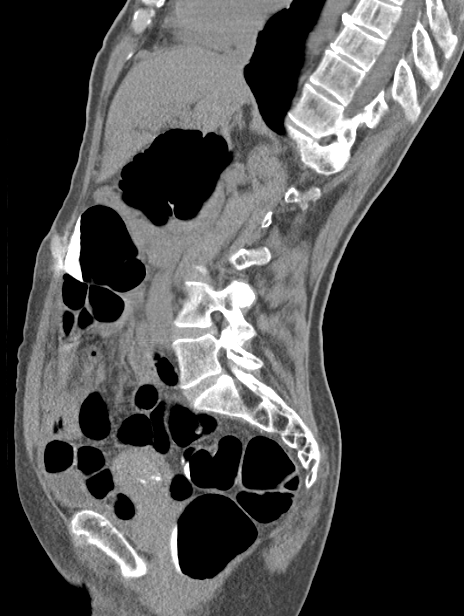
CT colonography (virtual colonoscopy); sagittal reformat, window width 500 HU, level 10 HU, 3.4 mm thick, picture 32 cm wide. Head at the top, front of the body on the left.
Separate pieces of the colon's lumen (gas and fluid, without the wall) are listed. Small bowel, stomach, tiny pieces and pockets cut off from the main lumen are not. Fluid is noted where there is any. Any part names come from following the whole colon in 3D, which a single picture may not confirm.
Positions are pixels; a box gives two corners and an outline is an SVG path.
Patient prone (lying on the front): fluid settles along the anterior wall.
The plane lies 1 cm right of the midline. Colon lumen: 6 pieces.
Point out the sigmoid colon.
Outline M225 437L234 438L239 443L237 464L227 481L229 486L223 489L214 485H198L191 474L192 458L202 450L206 452L210 463L213 464L217 453L221 449L220 442Z, 1.7 cm wide, gas-filled; some tagged residue lies along the wall.
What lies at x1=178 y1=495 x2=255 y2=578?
Rectum, 4.4 cm wide, gas-filled; some tagged residue lies along the wall.
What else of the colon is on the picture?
Transverse colon, outline M96 206L109 208L117 214L134 248L133 253L127 251L124 254L118 268L134 261L143 267V277L123 291L105 281H98L90 272L78 279L67 271L72 267L70 259L66 264V259L77 221Z, 3.8 cm wide, about 15% fluid, contrast-tagged, about 1830 HU, fluid at x1=66 y1=224 x2=87 y2=279.
Transverse colon running into the hepatic flexure, x1=121 y1=130 x2=226 y2=222, 4.8 cm wide.
Rectosigmoid region, x1=238 y1=493 x2=289 y2=521, 1.6 cm wide.
Rectosigmoid region, x1=243 y1=437 x2=293 y2=486, 2.8 cm wide.